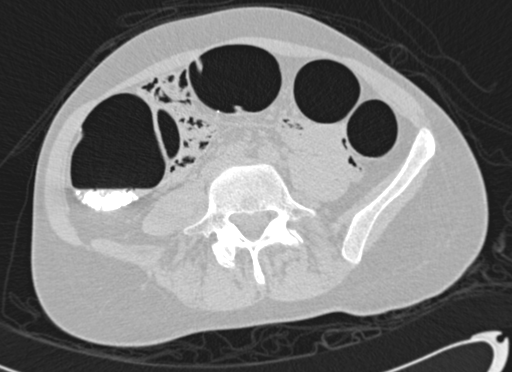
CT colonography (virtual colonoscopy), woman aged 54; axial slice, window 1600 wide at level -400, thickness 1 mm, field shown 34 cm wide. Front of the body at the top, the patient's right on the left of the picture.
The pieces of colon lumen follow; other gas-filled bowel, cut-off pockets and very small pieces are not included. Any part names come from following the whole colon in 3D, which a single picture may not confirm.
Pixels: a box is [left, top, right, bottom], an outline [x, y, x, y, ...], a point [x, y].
Position: supine (face up), as the fluid layers on the back side.
The slice lies about 2 cm below the top of the iliac crests. The open lumen of the colon shows in 5 places.
Ascending colon near the cecum, on the patient's right, at [71, 94, 164, 211]: 5.5 cm wide, 15% of it is fluid, tagged bright, near 950 HU, up to 16 mm deep, fluid at [74, 187, 148, 211]. Cecum near the ascending colon, on the patient's right, at outline [160, 110, 165, 112, 173, 120, 177, 130, 178, 147, 174, 155, 172, 156, 168, 155, 159, 126, 158, 112]: 1.1 cm wide, no fluid. Transverse colon, near the midline, at [190, 45, 280, 112]: 4.0 cm wide, gas only. Transverse colon, on the patient's left, at [294, 60, 359, 122]: 4.0 cm wide, no fluid. Sigmoid-descending junction, on the patient's left, at [347, 100, 396, 156]: 3.2 cm wide, gas-filled, no fluid.
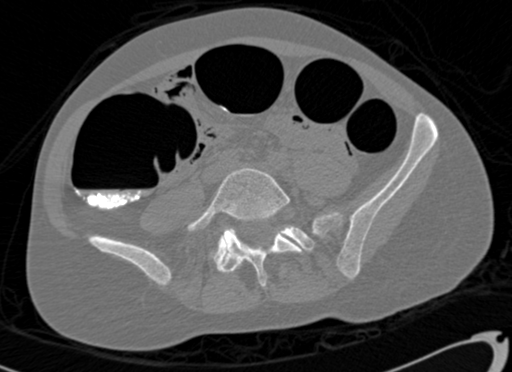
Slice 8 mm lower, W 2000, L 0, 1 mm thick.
Colon lumen: 4 pieces.
Stretch from the ascending colon to the cecum, on the patient's right, at [72, 93, 195, 210]: 5.2 cm wide, 10% of it is fluid, contrast-tagged, about 890 HU, up to 16 mm deep, fluid at [74, 186, 152, 210]. Transverse colon, near the midline, at [195, 45, 282, 112]: 4.4 cm wide, filled with gas. Transverse colon, on the patient's left, at [295, 59, 362, 122]: 4.1 cm wide, gas only. Sigmoid-descending junction, on the patient's left, at [347, 99, 395, 151]: 3.1 cm wide, no fluid.
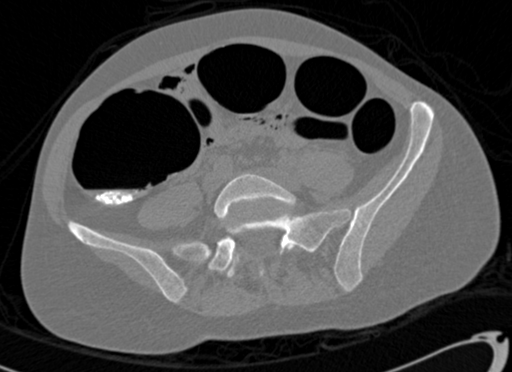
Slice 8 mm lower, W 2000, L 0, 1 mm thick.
Colon lumen: 6 pieces.
Stretch from the ascending colon to the cecum, on the patient's right, at [73, 89, 199, 205]: 6.0 cm wide, 5% of it is fluid, tagged bright, near 690 HU, up to 12 mm deep, fluid at [85, 188, 143, 205]. Cecum, on the patient's right, at [191, 100, 210, 125]: 0.9 cm wide, gas only. Transverse colon, near the midline, at [198, 44, 285, 112]: 4.4 cm wide, gas-filled, no fluid. Transverse colon, on the patient's left, at [295, 57, 365, 115]: 3.8 cm wide, filled with gas. Sigmoid-descending junction, on the patient's left, at [295, 118, 346, 138]: 1.3 cm wide, no fluid. Sigmoid-descending junction, on the patient's left, at [352, 99, 394, 152]: 2.7 cm wide, gas only.